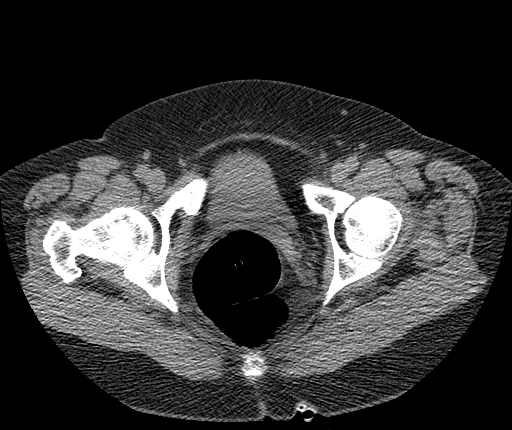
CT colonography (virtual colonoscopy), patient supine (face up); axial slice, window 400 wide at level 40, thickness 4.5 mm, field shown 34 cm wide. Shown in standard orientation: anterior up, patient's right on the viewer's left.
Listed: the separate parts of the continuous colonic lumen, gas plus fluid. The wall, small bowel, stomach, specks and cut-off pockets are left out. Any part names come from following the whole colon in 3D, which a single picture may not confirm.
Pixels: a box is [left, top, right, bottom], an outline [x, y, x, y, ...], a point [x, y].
Height: about 14 cm below the top of the iliac crests. Colon lumen: 2 pieces.
1. Rectum, near the midline: [195, 234, 279, 307]; 4.1 cm wide; no fluid.
2. Rectum, near the midline: outline [265, 298, 276, 299, 281, 304, 282, 312, 266, 328, 268, 331, 253, 342, 242, 343, 240, 339, 236, 338, 236, 335, 228, 332, 219, 320, 219, 313, 222, 311, 256, 303]; 2.4 cm wide; gas only.